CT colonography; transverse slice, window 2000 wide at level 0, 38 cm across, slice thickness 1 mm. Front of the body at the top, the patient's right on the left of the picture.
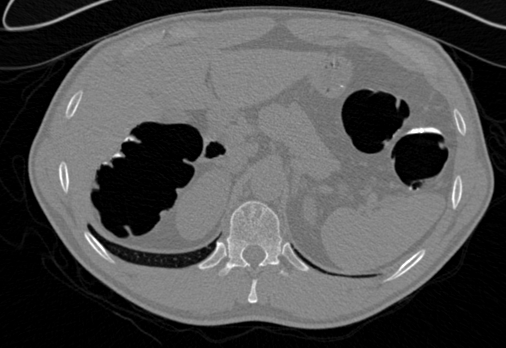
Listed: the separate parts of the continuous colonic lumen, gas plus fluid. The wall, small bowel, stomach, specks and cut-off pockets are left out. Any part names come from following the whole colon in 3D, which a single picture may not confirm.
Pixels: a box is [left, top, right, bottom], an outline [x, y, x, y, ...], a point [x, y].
Position: prone, as the fluid layers on the front side.
Height: about 17 cm above the top of the iliac crests. The open lumen of the colon shows in 3 places.
1. Transverse colon running into the right colic (hepatic) flexure, on the patient's right: outline [148, 122, 193, 127, 201, 137, 201, 150, 194, 160, 181, 159, 193, 168, 193, 173, 183, 186, 174, 189, 173, 203, 159, 211, 153, 226, 134, 234, 124, 224, 127, 235, 118, 236, 105, 227, 91, 197, 93, 191, 100, 189, 97, 171, 102, 165, 113, 168, 113, 159, 126, 156, 121, 150, 123, 143, 141, 143, 131, 132]; 4.8 cm wide; gas-filled; some tagged residue lies along the wall.
2. Transverse colon near the left colic (splenic) flexure, on the patient's left: [342, 90, 408, 152]; 3.7 cm wide; filled with gas.
3. Descending colon near the left colic (splenic) flexure, on the patient's left: [392, 128, 447, 184]; 3.4 cm wide; fluid fills about 10%, contrast-tagged, about 970 HU, up to 5 mm deep, fluid at [408, 128, 440, 134].